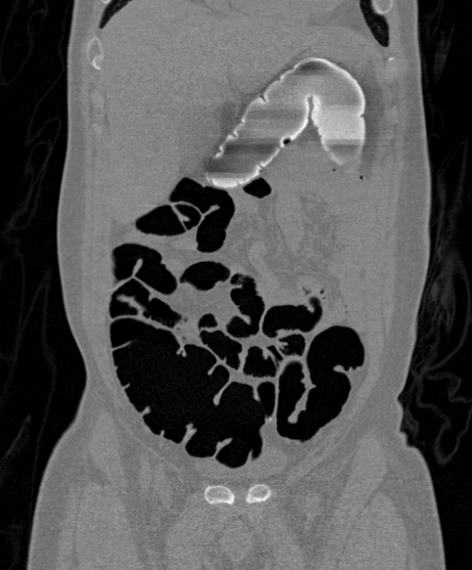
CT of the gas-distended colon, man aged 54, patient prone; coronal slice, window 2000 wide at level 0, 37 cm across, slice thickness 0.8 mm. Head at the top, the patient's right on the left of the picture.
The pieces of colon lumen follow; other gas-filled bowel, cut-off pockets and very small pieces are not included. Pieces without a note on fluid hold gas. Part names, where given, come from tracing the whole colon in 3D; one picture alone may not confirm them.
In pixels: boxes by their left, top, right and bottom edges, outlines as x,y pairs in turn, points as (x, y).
The open lumen of the colon shows in 3 places.
Loop of colon, on the patient's right, at outline (124,318,169,332,182,357,186,345,208,351,215,362,206,374,218,365,228,372,212,397,215,406,233,382,251,387,257,402,259,386,273,385,273,407,258,429,257,455,251,448,241,465,220,462,216,457,230,436,218,440,211,455,191,454,186,445,197,431,192,422,179,442,165,437,164,429,152,431,143,418,150,406,138,410,125,390,131,383,123,385,117,373,113,352,133,341,113,346,111,324): 5.1 cm wide. Loop of colon, on the patient's left, at outline (316,58,326,59,348,73,363,94,364,138,357,162,338,163,331,159,311,115,308,124,285,142,256,176,236,186,215,185,207,172,209,164,222,151,227,137,234,134,252,102,262,98,272,83,299,62): 4.5 cm wide, part gas, part fluid. Loop of colon, on the patient's left, at outline (332,326,350,328,363,350,361,364,349,365,347,369,339,363,332,367,348,380,347,396,335,417,309,438,281,435,277,429,280,377,289,364,300,365,303,376,299,381,304,390,286,418,288,423,295,424,301,411,307,408,310,390,316,387,307,361,310,346,316,336): 2.9 cm wide.